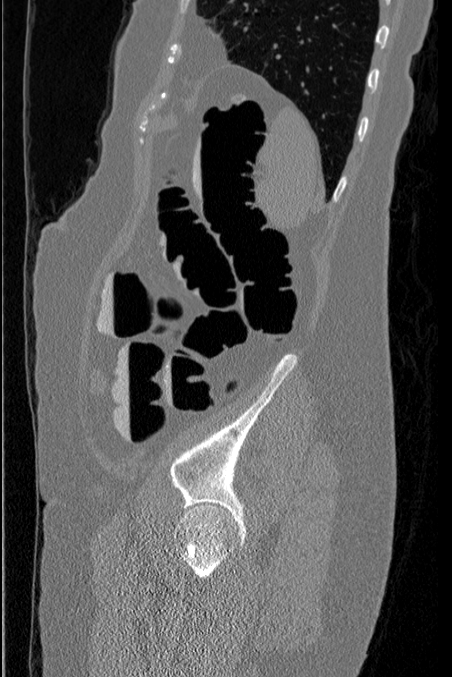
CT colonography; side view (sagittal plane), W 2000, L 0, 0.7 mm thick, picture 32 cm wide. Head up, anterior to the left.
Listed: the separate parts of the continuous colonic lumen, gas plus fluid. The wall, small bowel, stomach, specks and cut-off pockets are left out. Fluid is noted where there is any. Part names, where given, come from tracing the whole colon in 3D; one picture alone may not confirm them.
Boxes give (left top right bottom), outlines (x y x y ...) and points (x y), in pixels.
The fluid lies against the anterior wall of the bowel, so the patient is prone.
The plane lies 10 cm left of the midline. 7 separate pieces of colon lumen.
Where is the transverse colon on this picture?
(96 273 150 337), 3.5 cm wide, 30% of it is fluid, tagged bright, near 330 HU, up to 16 mm deep, fluid at (96 273 117 336); (158 299 181 318), 0.9 cm wide; outline (174 187 182 189 184 192 179 195 188 203 172 210 194 213 197 218 192 222 201 223 225 257 234 281 234 287 225 290 235 294 233 303 224 306 206 303 198 286 189 288 177 276 174 264 183 263 184 256 177 254 170 261 162 254 161 237 167 235 159 226 159 193), 3.0 cm wide, 5% of it is fluid, tagged (300 HU), fluid at (160 236 166 255) and (174 262 187 284).
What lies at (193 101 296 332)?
Descending colon running into the left colic (splenic) flexure, 3.6 cm wide, 5% of it is fluid, tagged bright, near 340 HU, up to 8 mm deep, fluid at (193 138 203 199).
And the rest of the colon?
Sigmoid colon, (112 342 164 441), 2.9 cm wide, about 35% fluid, tagged (340 HU), up to 15 mm deep, fluid at (112 344 132 441).
Junction of the sigmoid and descending colon, (163 356 209 410), 1.9 cm wide, fluid fills about 15%, tagged (310 HU), up to 8 mm deep, fluid at (163 361 173 404).
Sigmoid colon, (183 311 246 357), 2.5 cm wide.